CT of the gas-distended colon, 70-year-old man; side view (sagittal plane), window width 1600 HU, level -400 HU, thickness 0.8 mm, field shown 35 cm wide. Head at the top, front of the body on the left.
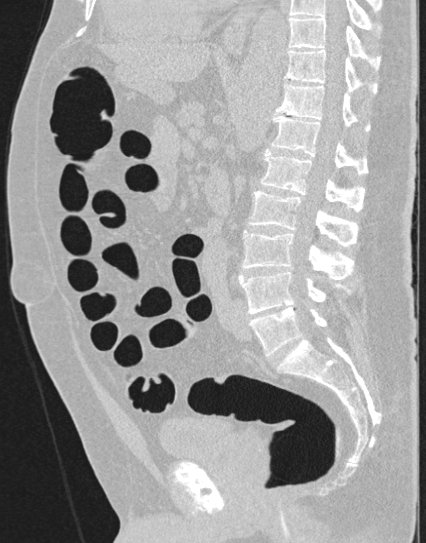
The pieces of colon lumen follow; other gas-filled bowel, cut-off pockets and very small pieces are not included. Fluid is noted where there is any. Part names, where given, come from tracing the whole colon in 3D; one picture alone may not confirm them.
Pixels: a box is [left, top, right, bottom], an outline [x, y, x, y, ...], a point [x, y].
The fluid lies against the back wall of the bowel, so the patient is supine (face up).
The plane lies in the midline. Colon lumen: 3 pieces.
1. Transverse colon: [50, 67, 114, 160]; 3.9 cm wide.
2. Sigmoid colon: [129, 374, 174, 411]; 1.9 cm wide.
3. Rectum near the sigmoid colon: outline [232, 375, 285, 390, 323, 411, 333, 430, 338, 431, 341, 447, 338, 454, 333, 454, 324, 474, 302, 483, 266, 486, 272, 474, 270, 445, 274, 433, 296, 421, 242, 420, 234, 412, 209, 414, 190, 406, 188, 397, 196, 382, 212, 378, 221, 385]; 4.8 cm wide; a little fluid, untagged (90 HU), up to 7 mm deep, fluid at [334, 433, 341, 453].